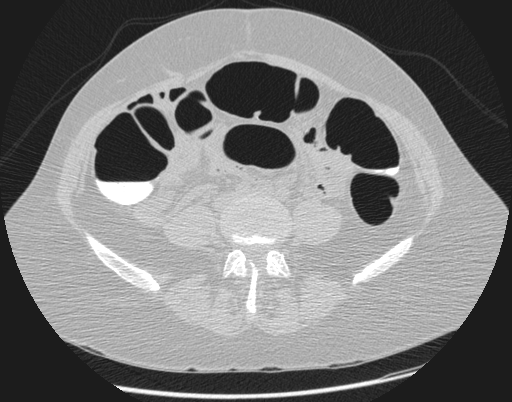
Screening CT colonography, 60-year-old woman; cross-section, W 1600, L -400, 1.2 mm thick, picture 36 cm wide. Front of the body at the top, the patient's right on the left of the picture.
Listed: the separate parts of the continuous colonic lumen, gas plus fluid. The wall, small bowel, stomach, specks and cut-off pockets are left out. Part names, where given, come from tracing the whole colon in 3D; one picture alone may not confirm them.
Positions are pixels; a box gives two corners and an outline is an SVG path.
Patient supine (face up): fluid settles along the posterior wall.
The slice lies at the iliac crests. The open lumen of the colon shows in 7 places.
1. Ascending colon, on the patient's right: x1=95 y1=113 x2=166 y2=204; 4.3 cm wide; 25% of it is fluid, tagged (590 HU), up to 19 mm deep, fluid at x1=97 y1=178 x2=153 y2=204.
2. Ascending colon near the cecum, on the patient's right: outline M144 107L156 110L165 120L173 139V146L170 149L165 148L153 138L136 116V111Z; 1.6 cm wide; gas only.
3. Sigmoid colon, on the patient's right: outline M192 92H198L202 95L204 99H198L197 101L209 111L211 117L204 124L187 131L179 125L175 112L179 103L188 97Z; 2.0 cm wide; gas only.
4. Transverse colon, across the midline: x1=206 y1=62 x2=318 y2=121; 3.6 cm wide; filled with gas.
5. Sigmoid colon, near the midline: x1=224 y1=125 x2=294 y2=167; 2.8 cm wide; filled with gas.
6. Transverse colon, on the patient's left: outline M346 98L364 102L389 131L398 155V170L393 174L376 171L375 167H364L352 160L351 153L342 152L340 145L333 148L327 143L326 124L330 113L339 101Z; 3.4 cm wide; about 5% fluid, tagged (660 HU), up to 7 mm deep, fluid at x1=376 y1=165 x2=398 y2=174.
7. Junction of the sigmoid and descending colon, on the patient's left: x1=351 y1=174 x2=398 y2=224; 2.6 cm wide; no fluid.